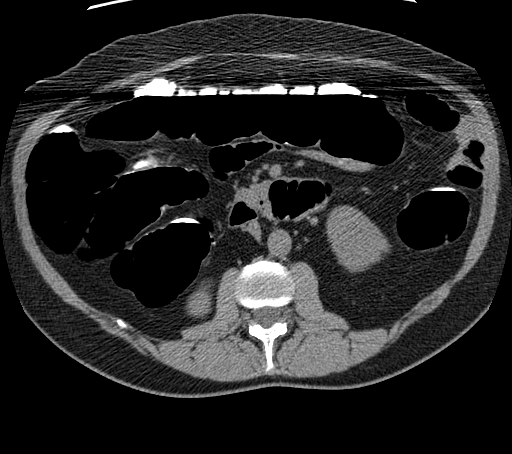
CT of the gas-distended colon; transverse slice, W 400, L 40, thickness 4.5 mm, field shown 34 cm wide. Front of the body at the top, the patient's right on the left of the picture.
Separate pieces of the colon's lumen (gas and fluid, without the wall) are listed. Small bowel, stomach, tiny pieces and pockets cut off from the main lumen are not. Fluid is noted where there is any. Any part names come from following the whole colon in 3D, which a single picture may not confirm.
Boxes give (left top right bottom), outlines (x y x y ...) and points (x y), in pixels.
Position: prone (lying on the front), as the fluid layers on the front side.
The slice lies about 8 cm above the top of the iliac crests. 5 separate pieces of colon lumen.
1. Colon, on the patient's right: outline (61 126 72 130 83 155 104 152 121 163 118 170 108 175 114 178 113 182 90 192 94 197 105 193 90 211 73 245 60 251 45 238 70 224 74 217 65 216 40 234 31 220 28 189 48 184 52 178 29 180 27 172 34 149); 3.0 cm wide; under 5% fluid, tagged (470 HU), up to 7 mm deep, fluid at (52 126 72 135).
2. Colon, across the midline: outline (156 79 172 85 175 93 198 93 204 89 253 91 273 86 287 90 317 89 344 84 375 97 399 129 400 148 389 161 375 162 329 152 322 147 320 134 312 143 301 145 277 140 259 128 211 144 198 135 197 126 188 135 173 136 164 128 163 121 144 137 117 138 89 132 88 126 95 117 132 103 137 99 136 91); 4.3 cm wide; 15% of it is fluid, contrast-tagged, about 820 HU, fluid at outline (156 79 165 80 172 85 175 93 180 90 198 93 204 89 253 91 273 86 287 90 307 87 317 89 323 85 340 83 373 96 371 98 352 94 184 96 178 99 164 96 139 96 137 98 135 96 137 90).
3. Colon, on the patient's right: outline (154 166 183 170 186 177 194 172 202 177 206 189 201 195 184 197 177 203 159 203 159 213 154 219 117 247 97 250 88 240 93 238 91 229 121 178 139 167); 3.1 cm wide; a little fluid, up to 5 mm deep, fluid at (129 167 151 174).
4. Colon, on the patient's right: outline (184 218 196 221 205 231 208 249 187 285 183 288 178 281 171 281 168 286 174 296 169 301 147 304 130 286 116 281 113 264 119 255 128 252 131 279 139 257 136 244 165 230 174 220); 3.5 cm wide; under 5% fluid, contrast-tagged, about 1080 HU, up to 5 mm deep, fluid at (173 218 197 224).
5. Colon, on the patient's left: (398 192 466 247); 2.9 cm wide; gas, with bright residue at its wall.